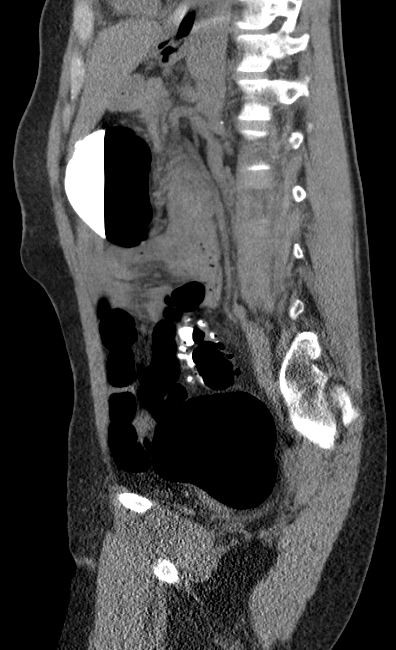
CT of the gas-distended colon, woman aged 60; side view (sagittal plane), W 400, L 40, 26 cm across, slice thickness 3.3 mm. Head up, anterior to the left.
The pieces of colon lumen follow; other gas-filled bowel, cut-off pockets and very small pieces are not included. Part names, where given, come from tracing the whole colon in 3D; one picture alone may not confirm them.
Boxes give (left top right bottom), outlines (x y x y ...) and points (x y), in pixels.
Patient prone (lying on the front): fluid settles along the anterior wall.
The plane lies 3 cm left of the midline. Colon lumen: 4 pieces.
Colonic loop at (65 128 149 237): 5.0 cm wide, fluid fills about 45%, tagged bright, near 940 HU, up to 29 mm deep, fluid at (65 130 107 237). Colonic loop at (154 394 275 507): 6.3 cm wide, gas only. Colonic loop at outline (204 344 211 344 213 349 219 353 219 356 229 363 228 374 231 378 223 387 210 386 204 380 203 373 199 370 198 366 195 368 182 366 186 362 186 359 178 356 185 353 181 348 199 348): 1.8 cm wide, about 20% fluid, contrast-tagged, about 370 HU, up to 14 mm deep, fluid at (178 347 198 368). Colonic loop at (180 328 202 344): 1.0 cm wide, fluid fills about 75%, contrast-tagged, about 1000 HU, up to 11 mm deep, fluid at (180 328 195 344).